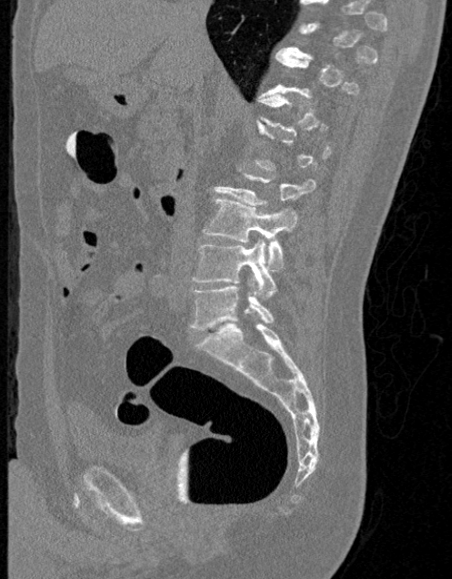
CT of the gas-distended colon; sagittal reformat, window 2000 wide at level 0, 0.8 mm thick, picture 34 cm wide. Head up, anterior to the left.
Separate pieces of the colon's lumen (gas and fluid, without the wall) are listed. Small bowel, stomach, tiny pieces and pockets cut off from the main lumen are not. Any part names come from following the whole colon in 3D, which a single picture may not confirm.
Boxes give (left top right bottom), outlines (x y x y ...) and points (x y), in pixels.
The fluid lies against the front wall of the bowel, so the patient is prone (face down).
The plane lies 2 cm right of the midline. Colon lumen: 4 pieces.
1. Colon: (67 130 116 183); 2.6 cm wide; 10% of it is fluid, tagged (760 HU), up to 8 mm deep, fluid at (67 132 77 158).
2. Colon: outline (129 393 131 393 134 396 125 400 129 404 134 406 142 405 148 411 146 418 139 422 138 424 128 424 127 422 122 421 119 417 119 407 125 401 125 397); 1.5 cm wide; no fluid.
3. Colon: (127 336 171 385); 2.9 cm wide; gas only.
4. Colon: outline (175 367 211 377 237 395 256 402 279 423 286 444 286 465 268 494 248 502 186 502 178 498 175 473 181 455 204 439 226 443 234 439 229 434 213 432 211 419 200 425 156 404 151 389); 4.9 cm wide; 5% of it is fluid, tagged bright, near 620 HU, up to 12 mm deep, fluid at (175 449 190 502).